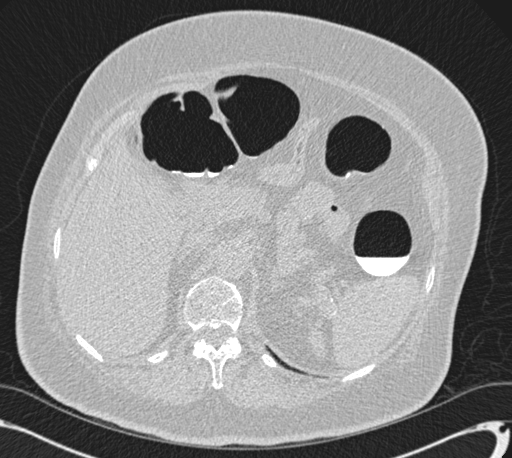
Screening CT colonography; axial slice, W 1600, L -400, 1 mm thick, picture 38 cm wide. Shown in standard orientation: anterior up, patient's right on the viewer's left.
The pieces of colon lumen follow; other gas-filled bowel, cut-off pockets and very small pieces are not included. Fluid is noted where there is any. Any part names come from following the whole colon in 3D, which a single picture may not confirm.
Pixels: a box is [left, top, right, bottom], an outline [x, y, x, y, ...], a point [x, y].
Position: supine, as the fluid layers on the back side.
The slice lies about 11 cm above the iliac crests. 4 separate pieces of colon lumen.
1. Colon, on the patient's right: [141, 91, 237, 176]; 4.7 cm wide; a little fluid, tagged (820 HU), up to 7 mm deep, fluid at [181, 168, 217, 176].
2. Colon, on the patient's left: [215, 76, 298, 155]; 4.9 cm wide.
3. Colon, on the patient's left: [326, 116, 390, 175]; 3.9 cm wide.
4. Colon, on the patient's left: [354, 211, 410, 275]; 4.1 cm wide; 25% of it is fluid, tagged bright, near 960 HU, up to 16 mm deep, fluid at [356, 254, 407, 275].